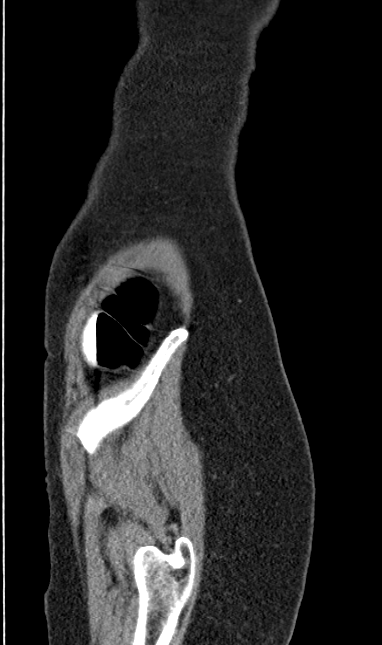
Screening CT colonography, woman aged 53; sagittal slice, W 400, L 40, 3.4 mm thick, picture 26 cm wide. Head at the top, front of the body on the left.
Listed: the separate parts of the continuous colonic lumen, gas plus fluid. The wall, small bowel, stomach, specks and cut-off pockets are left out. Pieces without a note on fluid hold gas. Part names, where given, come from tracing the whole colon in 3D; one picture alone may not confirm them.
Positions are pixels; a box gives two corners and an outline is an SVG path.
The fluid lies against the front wall of the bowel, so the patient is prone (lying on the front).
The plane lies 13 cm right of the midline. The open lumen of the colon shows in 2 places.
Cecum near the ascending colon at x1=82 y1=314 x2=139 y2=363: 2.8 cm wide, about 30% fluid, tagged bright, near 440 HU, up to 12 mm deep, fluid at x1=82 y1=314 x2=99 y2=361. Cecum-ascending junction at outline M134 283L141 284L146 288L152 300V306L149 312L145 314L144 319L136 321L142 328L141 341L105 307V304L114 297L123 301L120 291L131 287Z: 1.9 cm wide.